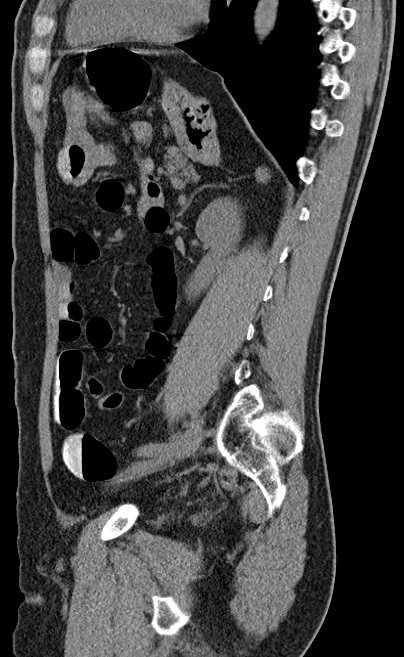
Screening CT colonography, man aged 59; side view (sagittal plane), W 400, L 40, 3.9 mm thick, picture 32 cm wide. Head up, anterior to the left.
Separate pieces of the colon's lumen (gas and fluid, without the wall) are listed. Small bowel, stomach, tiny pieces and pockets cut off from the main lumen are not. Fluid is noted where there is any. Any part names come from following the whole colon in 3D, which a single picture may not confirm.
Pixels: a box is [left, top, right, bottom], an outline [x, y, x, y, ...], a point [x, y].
The fluid lies against the anterior wall of the bowel, so the patient is prone (lying on the front).
The plane lies 3 cm left of the midline. Colon lumen: 4 pieces.
| Part | Place | Width | Content |
| --- | --- | --- | --- |
| loop of colon | [54, 390, 83, 428] | 2.2 cm | fluid fills about 20%, contrast-tagged, about 240 HU, up to 6 mm deep, fluid at [54, 391, 61, 423] |
| loop of colon | [56, 351, 79, 387] | 1.7 cm | about 5% fluid, contrast-tagged, about 210 HU, up to 5 mm deep, fluid at [56, 378, 61, 386] |
| loop of colon | [62, 434, 115, 480] | 3.1 cm | 40% of it is fluid, near 170 HU, up to 18 mm deep, fluid at [62, 434, 84, 477] |
| loop of colon | [87, 50, 149, 107] | 4.1 cm | gas |